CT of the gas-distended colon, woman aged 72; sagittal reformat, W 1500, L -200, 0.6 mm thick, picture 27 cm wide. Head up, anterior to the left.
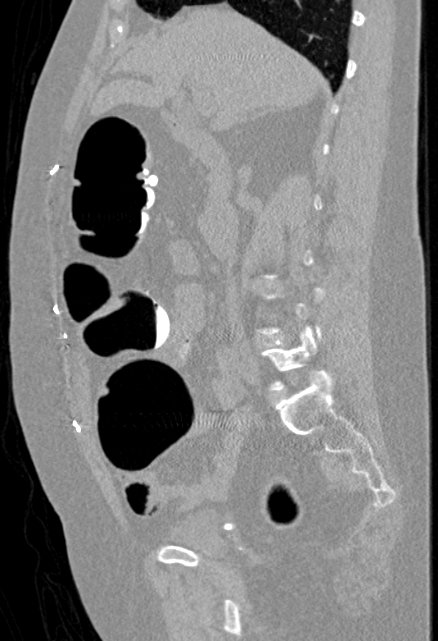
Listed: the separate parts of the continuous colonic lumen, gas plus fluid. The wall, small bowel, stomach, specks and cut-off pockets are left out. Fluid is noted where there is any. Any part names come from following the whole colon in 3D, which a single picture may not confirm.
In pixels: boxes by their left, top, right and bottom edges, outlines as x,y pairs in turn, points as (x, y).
Position: supine, as the fluid layers on the back side.
The plane lies 3 cm right of the midline. 5 separate pieces of colon lumen.
1. Loop of colon: (l=64, t=264, r=109, b=321); 2.6 cm wide.
2. Loop of colon: (l=73, t=118, r=153, b=256); 4.2 cm wide; 5% of it is fluid, contrast-tagged, about 950 HU, fluid at (l=137, t=187, r=153, b=232).
3. Loop of colon: outline (129,293,151,301,154,299,158,303,168,319,167,335,158,347,143,350,126,347,110,355,99,355,85,341,84,331,93,321,124,307,131,298); 3.1 cm wide; about 15% fluid, tagged bright, near 1020 HU, up to 11 mm deep, fluid at (l=152, t=299, r=169, b=347).
4. Loop of colon: (l=98, t=360, r=192, b=469); 5.2 cm wide.
5. Loop of colon: (l=268, t=489, r=296, b=522); 1.5 cm wide.